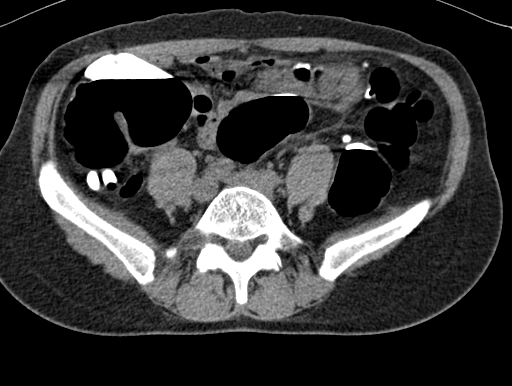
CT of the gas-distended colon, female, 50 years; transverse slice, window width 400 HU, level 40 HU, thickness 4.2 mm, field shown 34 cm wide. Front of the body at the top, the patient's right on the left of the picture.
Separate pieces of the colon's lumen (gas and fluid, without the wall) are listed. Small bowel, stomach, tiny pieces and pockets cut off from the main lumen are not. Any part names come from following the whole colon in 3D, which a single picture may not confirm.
Pixels: a box is [left, top, right, bottom], an outline [x, y, x, y, ...], a point [x, y].
Position: prone (face down), as the fluid layers on the anterior side.
The slice lies about 2 cm below the top of the iliac crests. 7 separate pieces of colon lumen.
| Part | Side | Place | Width | Content |
| --- | --- | --- | --- | --- |
| stretch from the ascending colon to the cecum | on the patient's right | outline [119, 55, 133, 56, 170, 75, 188, 92, 190, 108, 177, 131, 154, 144, 137, 142, 126, 114, 119, 108, 112, 109, 110, 120, 123, 141, 124, 151, 112, 162, 87, 164, 81, 153, 96, 153, 97, 149, 67, 138, 68, 108, 78, 97, 78, 89, 93, 83, 91, 65, 102, 57] | 4.2 cm | fluid fills about 20%, tagged (960 HU), up to 18 mm deep, fluid at [91, 55, 172, 82] |
| sigmoid colon | near the midline | outline [284, 92, 294, 93, 306, 107, 306, 119, 299, 129, 289, 131, 250, 160, 235, 158, 222, 149, 218, 135, 222, 123, 231, 113, 251, 102, 272, 98, 273, 93] | 3.3 cm | under 5% fluid, contrast-tagged, about 240 HU, up to 4 mm deep, fluid at [273, 92, 296, 97] |
| sigmoid-descending junction | on the patient's left | [330, 144, 388, 213] | 3.0 cm | 5% of it is fluid, contrast-tagged, about 920 HU, up to 5 mm deep, fluid at [346, 144, 369, 151] |
| sigmoid colon | on the patient's left | [367, 107, 415, 144] | 1.9 cm | gas-filled, no fluid |
| sigmoid colon | on the patient's left | [370, 71, 395, 99] | 1.4 cm | no fluid |
| sigmoid colon | on the patient's left | [382, 147, 405, 162] | 0.8 cm | gas only |
| transverse colon | on the patient's left | [417, 104, 429, 115] | 0.7 cm | gas-filled, no fluid |
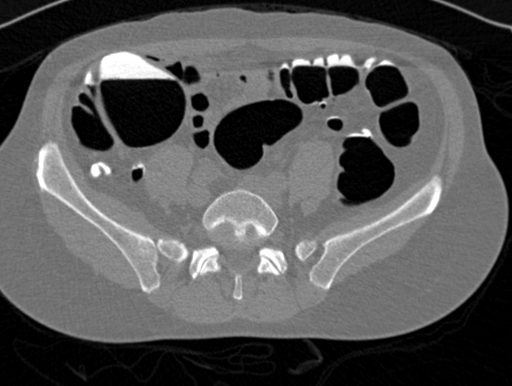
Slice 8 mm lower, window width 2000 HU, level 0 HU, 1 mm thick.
The open lumen of the colon shows in 8 places.
| Part | Side | Place | Width | Content |
| --- | --- | --- | --- | --- |
| ascending colon near the cecum | on the patient's right | outline [81, 94, 84, 94, 90, 100, 102, 126, 112, 140, 110, 146, 105, 149, 97, 149, 83, 144, 73, 126, 72, 116, 74, 107, 80, 107, 86, 113, 92, 116, 95, 115, 92, 109, 80, 100] | 1.7 cm | no fluid |
| cecum | on the patient's right | [99, 52, 184, 146] | 4.9 cm | fluid fills about 25%, tagged (1000 HU), up to 20 mm deep, fluid at [99, 52, 170, 81] |
| sigmoid colon | near the midline | outline [275, 100, 295, 105, 301, 114, 299, 122, 272, 143, 263, 142, 261, 156, 253, 164, 243, 168, 230, 164, 214, 142, 218, 125, 228, 114, 241, 107] | 3.1 cm | filled with gas |
| sigmoid colon | on the patient's left | outline [333, 54, 348, 55, 360, 67, 356, 70, 357, 81, 349, 89, 334, 94, 329, 69, 325, 68, 327, 95, 320, 100, 304, 102, 298, 95, 292, 78, 293, 70, 290, 69, 287, 73, 291, 96, 287, 95, 281, 81, 283, 64, 290, 64, 296, 59, 310, 62, 315, 58, 325, 58] | 2.1 cm | about 30% fluid, tagged (880 HU), up to 11 mm deep, fluid at [281, 54, 360, 70] |
| sigmoid-descending junction | on the patient's left | [328, 120, 341, 129] | 0.6 cm | no fluid |
| sigmoid-descending junction | on the patient's left | [338, 129, 393, 203] | 3.1 cm | fluid fills about 5%, tagged (870 HU), up to 7 mm deep, fluid at [349, 129, 371, 139] |
| sigmoid colon | on the patient's left | [366, 58, 406, 105] | 2.3 cm | fluid fills about 15%, tagged (620 HU), up to 9 mm deep, fluid at [369, 58, 392, 71] |
| sigmoid colon | on the patient's left | [380, 103, 418, 146] | 2.2 cm | gas only |
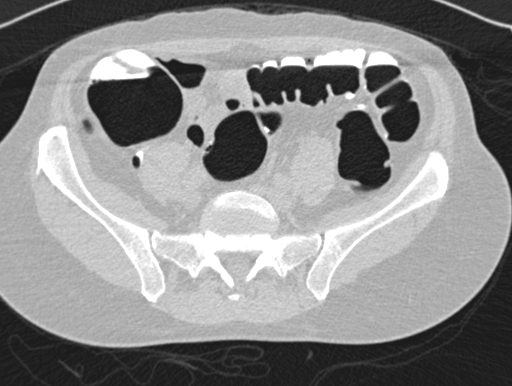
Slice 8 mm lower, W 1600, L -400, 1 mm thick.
The open lumen of the colon shows in 7 places.
| Part | Side | Place | Width | Content |
| --- | --- | --- | --- | --- |
| cecum | on the patient's right | [88, 57, 181, 145] | 4.4 cm | about 15% fluid, tagged bright, near 980 HU, up to 17 mm deep, fluid at [95, 57, 146, 82] and [146, 57, 154, 67] |
| sigmoid colon | near the midline | [204, 111, 266, 180] | 3.4 cm | no fluid |
| sigmoid colon | on the patient's left | [247, 50, 359, 104] | 2.3 cm | 25% of it is fluid, contrast-tagged, about 900 HU, up to 14 mm deep, fluid at [263, 50, 359, 71] |
| sigmoid colon | near the midline | [261, 113, 279, 130] | 0.9 cm | no fluid |
| sigmoid-descending junction | on the patient's left | [337, 111, 389, 188] | 2.9 cm | filled with gas |
| sigmoid colon | on the patient's left | [365, 52, 399, 91] | 2.0 cm | 40% of it is fluid, tagged bright, near 980 HU, up to 12 mm deep, fluid at [365, 52, 396, 69] |
| sigmoid colon | on the patient's left | [376, 82, 418, 140] | 2.1 cm | gas-filled, no fluid |